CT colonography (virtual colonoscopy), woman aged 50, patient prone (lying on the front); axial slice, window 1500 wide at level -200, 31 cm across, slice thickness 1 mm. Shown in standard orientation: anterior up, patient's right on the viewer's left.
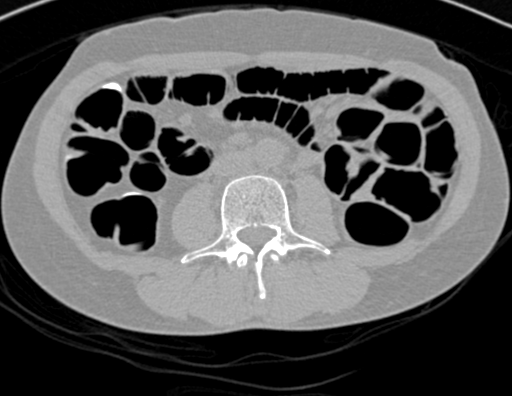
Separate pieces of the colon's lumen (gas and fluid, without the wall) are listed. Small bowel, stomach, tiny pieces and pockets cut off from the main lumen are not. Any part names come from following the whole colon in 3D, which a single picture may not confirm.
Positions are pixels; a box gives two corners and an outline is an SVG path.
Height: about 3 cm above the iliac crests. Colon lumen: 4 pieces.
Transverse colon, on the patient's right, at x1=67 y1=137 x2=128 y2=195: 2.2 cm wide, no fluid. Transverse colon, on the patient's right, at outline M110 83L117 84L122 89L119 91L121 109L115 126L111 125L105 130L100 125L94 126L79 115L77 116L76 111L86 98L99 91L101 86Z: 2.1 cm wide, fluid fills about 10%, contrast-tagged, about 1060 HU, up to 6 mm deep, fluid at x1=101 y1=83 x2=122 y2=92. Ascending colon, on the patient's right, at x1=91 y1=196 x2=156 y2=249: 2.3 cm wide, gas, with bright residue at its wall. Descending colon, on the patient's left, at x1=345 y1=203 x2=407 y2=245: 2.5 cm wide, gas only.